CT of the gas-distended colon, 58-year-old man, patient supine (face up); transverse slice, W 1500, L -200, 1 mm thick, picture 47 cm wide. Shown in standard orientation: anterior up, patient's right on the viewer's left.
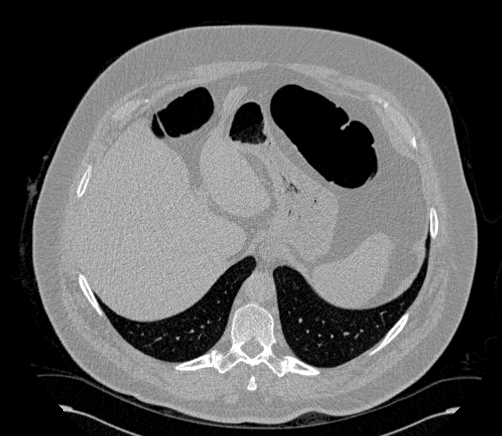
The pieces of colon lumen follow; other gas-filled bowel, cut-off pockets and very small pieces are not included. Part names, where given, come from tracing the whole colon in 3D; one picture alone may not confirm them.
Pixels: a box is [left, top, right, bottom], an outline [x, y, x, y, ...], a point [x, y].
Level: about 20 cm above the top of the iliac crests. Colon lumen: 3 pieces.
Right colic (hepatic) flexure, on the patient's right, at [152, 115, 163, 136]: 0.7 cm wide, gas only. Transverse colon running into the right colic (hepatic) flexure, on the patient's right, at outline [197, 88, 204, 88, 208, 92, 213, 107, 211, 114, 197, 128, 186, 133, 180, 132, 176, 136, 169, 135, 158, 112, 165, 109, 177, 98]: 3.2 cm wide, no fluid. Splenic flexure running into the transverse colon, on the patient's left, at outline [287, 85, 316, 93, 340, 108, 348, 118, 340, 130, 352, 121, 367, 128, 373, 139, 370, 146, 376, 170, 362, 184, 348, 187, 327, 180, 275, 122, 271, 100]: 5.1 cm wide, gas only.